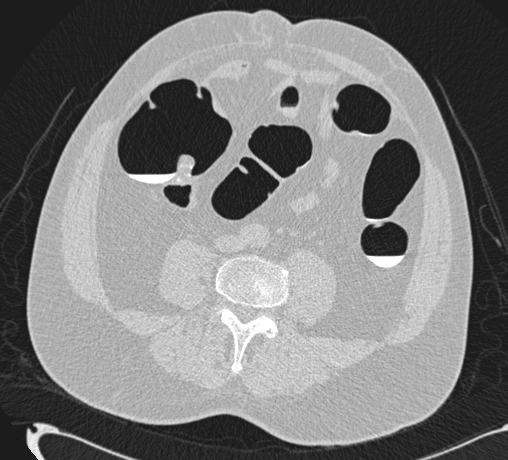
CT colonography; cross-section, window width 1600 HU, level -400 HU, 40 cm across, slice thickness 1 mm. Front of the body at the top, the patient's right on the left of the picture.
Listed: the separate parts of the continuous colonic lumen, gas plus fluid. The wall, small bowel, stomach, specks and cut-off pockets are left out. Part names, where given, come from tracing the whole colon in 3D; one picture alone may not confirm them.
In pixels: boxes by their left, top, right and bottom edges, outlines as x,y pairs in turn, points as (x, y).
The fluid lies against the back wall of the bowel, so the patient is supine (face up).
The slice lies about 1 cm above the iliac crests. The open lumen of the colon shows in 6 places.
Ascending colon near the cecum, on the patient's right, at (l=118, t=79, r=231, b=182): 4.8 cm wide, 5% of it is fluid, tagged (1330 HU), up to 9 mm deep, fluid at (l=129, t=172, r=172, b=182). Sigmoid colon, near the midline, at outline (246,157,255,161,278,184,271,192,266,193,266,198,260,204,242,217,234,219,224,217,212,204,213,194,235,168,245,175,249,173,240,163): 3.2 cm wide, gas only. Sigmoid colon, on the patient's left, at (l=249, t=125, r=311, b=176): 3.5 cm wide, filled with gas. Sigmoid colon, on the patient's left, at (l=333, t=85, r=390, b=133): 3.4 cm wide, gas-filled, no fluid. Descending colon, on the patient's left, at (l=361, t=222, r=406, b=267): 3.0 cm wide, 20% of it is fluid, tagged bright, near 1080 HU, up to 11 mm deep, fluid at (l=367, t=254, r=402, b=267). Junction of the sigmoid and descending colon, on the patient's left, at (l=363, t=139, r=419, b=217): 3.7 cm wide, gas-filled, no fluid.